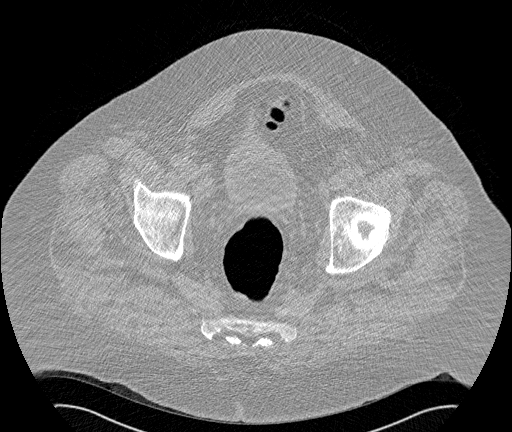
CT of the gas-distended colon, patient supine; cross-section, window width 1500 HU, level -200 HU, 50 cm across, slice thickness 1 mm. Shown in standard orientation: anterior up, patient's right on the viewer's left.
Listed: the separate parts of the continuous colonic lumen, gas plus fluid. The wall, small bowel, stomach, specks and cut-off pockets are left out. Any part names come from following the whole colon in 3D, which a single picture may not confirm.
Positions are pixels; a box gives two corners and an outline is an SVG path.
Height: about 14 cm below the iliac crests. 2 separate pieces of colon lumen.
1. Colon, near the midline: x1=223 y1=218 x2=282 y2=299; 5.3 cm wide; gas, with bright residue at its wall.
2. Colon, near the midline: x1=271 y1=109 x2=283 y2=121; 1.0 cm wide; filled with gas.